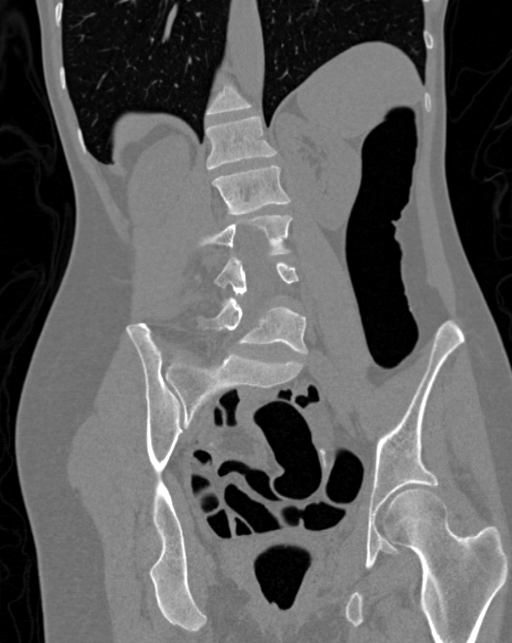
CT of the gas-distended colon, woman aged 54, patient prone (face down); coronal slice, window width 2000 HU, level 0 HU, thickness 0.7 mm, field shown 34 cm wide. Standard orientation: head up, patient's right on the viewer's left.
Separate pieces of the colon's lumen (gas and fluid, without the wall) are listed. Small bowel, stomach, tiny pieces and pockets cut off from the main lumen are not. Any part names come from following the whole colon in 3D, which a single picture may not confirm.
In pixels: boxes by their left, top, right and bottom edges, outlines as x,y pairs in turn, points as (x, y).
Colon lumen: 4 pieces.
Sigmoid colon, on the patient's left, at outline (271,402,284,402,300,414,316,452,319,483,315,490,300,499,283,495,275,488,275,480,285,472,285,468,277,461,265,433,255,420,256,412): 2.7 cm wide, filled with gas. Rectum at (l=255, t=547, r=308, b=608): 3.0 cm wide, gas only. Sigmoid colon, on the patient's left, at (l=327, t=451, r=362, b=502): 2.1 cm wide, gas only. Descending colon near the sigmoid colon, on the patient's left, at (l=346, t=108, r=417, b=367): 3.5 cm wide, gas-filled, no fluid.